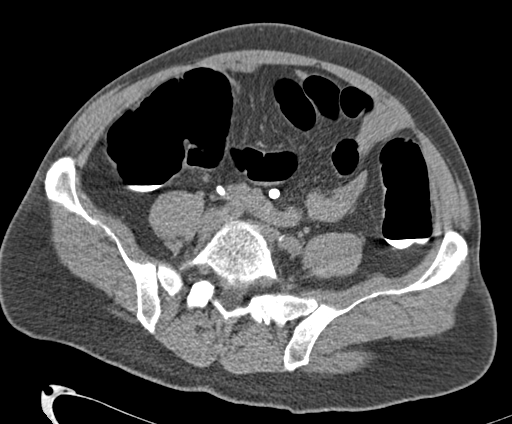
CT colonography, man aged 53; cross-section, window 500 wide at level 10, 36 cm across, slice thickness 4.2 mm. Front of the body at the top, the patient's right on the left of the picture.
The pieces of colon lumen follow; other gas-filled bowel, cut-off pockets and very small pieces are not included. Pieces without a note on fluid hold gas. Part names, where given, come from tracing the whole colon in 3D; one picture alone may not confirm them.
Positions are pixels; a box gives two corners and an outline is an SVG path.
Position: supine (face up), as the fluid layers on the posterior side.
Level: about 4 cm below the top of the iliac crests. The open lumen of the colon shows in 2 places.
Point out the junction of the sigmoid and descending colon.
On the patient's left, x1=381 y1=139 x2=430 y2=247, 3.0 cm wide, 5% of it is fluid, contrast-tagged, about 900 HU, up to 8 mm deep, fluid at x1=386 y1=236 x2=427 y2=247.
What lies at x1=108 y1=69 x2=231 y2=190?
Cecum near the ascending colon, 4.5 cm wide, a little fluid, contrast-tagged, about 870 HU, up to 6 mm deep, fluid at x1=129 y1=183 x2=159 y2=190.